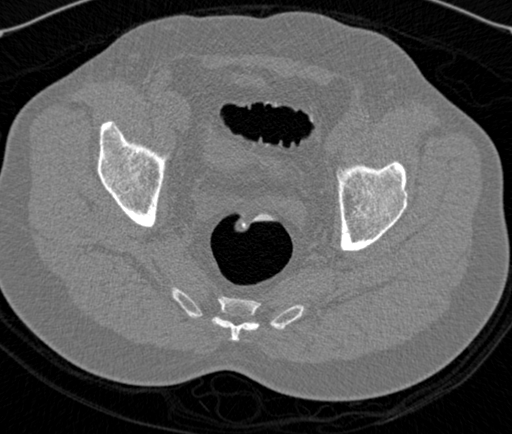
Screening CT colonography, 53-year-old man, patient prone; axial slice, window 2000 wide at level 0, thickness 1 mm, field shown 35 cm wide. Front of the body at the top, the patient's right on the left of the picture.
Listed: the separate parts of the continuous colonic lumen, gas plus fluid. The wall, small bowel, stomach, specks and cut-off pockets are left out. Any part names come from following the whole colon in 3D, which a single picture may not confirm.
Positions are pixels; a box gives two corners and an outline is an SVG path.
The slice lies about 11 cm below the iliac crests. 2 separate pieces of colon lumen.
1. Rectum, near the midline: x1=211 y1=215 x2=291 y2=284; 3.5 cm wide; 5% of it is fluid, tagged (490 HU), up to 5 mm deep, fluid at x1=255 y1=215 x2=276 y2=222.
2. Sigmoid colon, near the midline: x1=221 y1=103 x2=311 y2=146; 2.2 cm wide; gas-filled, no fluid.